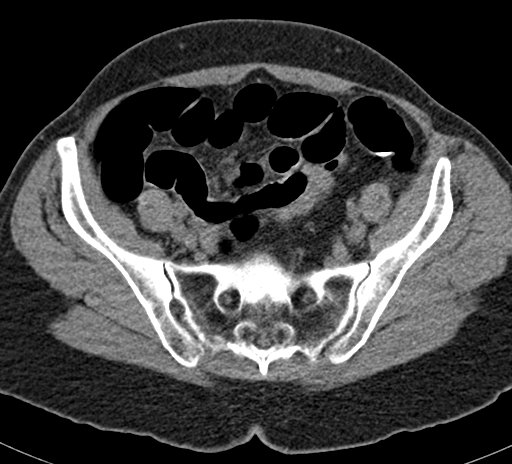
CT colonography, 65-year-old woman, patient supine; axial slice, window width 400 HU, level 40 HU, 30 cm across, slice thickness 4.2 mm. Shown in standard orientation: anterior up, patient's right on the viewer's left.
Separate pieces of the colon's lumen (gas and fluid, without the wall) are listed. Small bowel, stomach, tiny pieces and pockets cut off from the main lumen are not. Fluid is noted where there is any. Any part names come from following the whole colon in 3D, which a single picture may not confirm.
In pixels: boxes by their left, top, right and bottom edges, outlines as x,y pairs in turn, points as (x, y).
Height: about 7 cm below the top of the iliac crests. The open lumen of the colon shows in one place.
| Part | Side | Place | Width |
| --- | --- | --- | --- |
| sigmoid colon near the descending colon | on the patient's left | outline (366,98,379,100,387,111,393,112,399,119,410,139,405,156,399,157,396,149,373,149,360,138,350,111,354,104) | 2.3 cm |